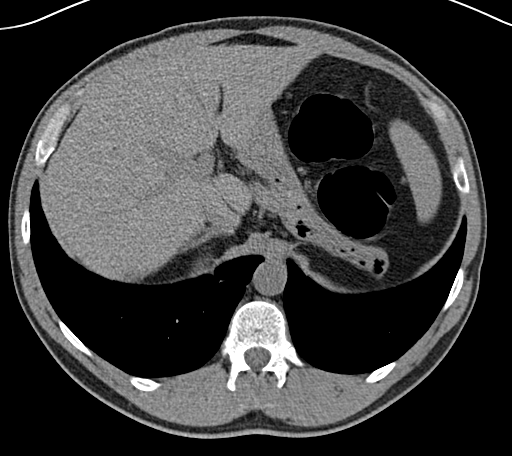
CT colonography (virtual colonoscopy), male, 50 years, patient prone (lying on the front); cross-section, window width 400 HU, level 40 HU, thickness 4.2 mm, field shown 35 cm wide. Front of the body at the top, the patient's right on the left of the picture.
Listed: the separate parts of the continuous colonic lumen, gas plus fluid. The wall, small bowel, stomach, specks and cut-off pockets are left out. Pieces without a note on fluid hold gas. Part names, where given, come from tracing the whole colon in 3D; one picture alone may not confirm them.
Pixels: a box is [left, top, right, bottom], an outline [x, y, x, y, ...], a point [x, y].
The slice lies about 15 cm above the iliac crests. 3 separate pieces of colon lumen.
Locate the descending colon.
On the patient's left, [319, 168, 386, 236], 3.5 cm wide; on the patient's left, [377, 176, 391, 202], 0.7 cm wide.
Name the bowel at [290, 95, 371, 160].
Transverse colon near the left colic (splenic) flexure, 3.9 cm wide.